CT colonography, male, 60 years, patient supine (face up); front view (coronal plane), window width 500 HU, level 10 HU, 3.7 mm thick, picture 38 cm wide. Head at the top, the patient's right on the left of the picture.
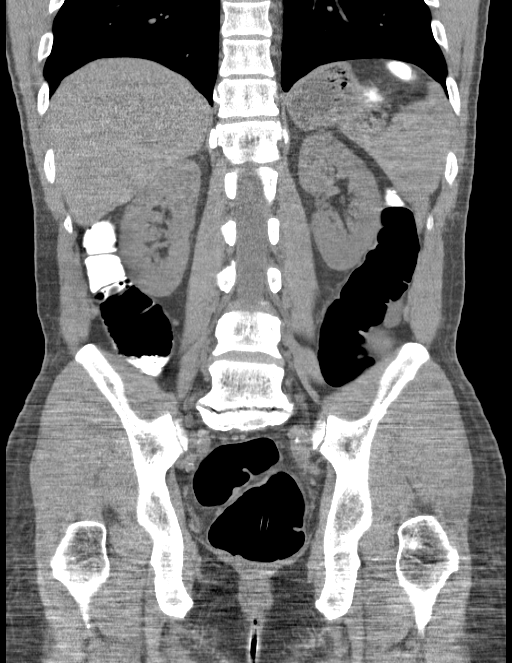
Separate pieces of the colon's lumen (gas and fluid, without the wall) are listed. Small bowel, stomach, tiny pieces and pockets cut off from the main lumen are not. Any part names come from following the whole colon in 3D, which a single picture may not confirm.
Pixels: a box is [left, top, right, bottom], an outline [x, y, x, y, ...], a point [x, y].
The open lumen of the colon shows in 6 places.
1. Ascending colon near the cecum, on the patient's right: outline [103, 221, 113, 226, 116, 249, 108, 253, 118, 258, 123, 278, 131, 283, 122, 289, 122, 295, 133, 286, 151, 303, 127, 319, 141, 317, 158, 306, 171, 336, 168, 353, 148, 354, 148, 346, 138, 354, 132, 350, 125, 353, 119, 336, 112, 334, 117, 324, 103, 316, 105, 303, 95, 297, 97, 291, 91, 291, 86, 263, 89, 254, 84, 246, 87, 230]; 2.5 cm wide; about 45% fluid, tagged bright, near 950 HU, fluid at [84, 221, 131, 302].
2. Upper cecum or lowest ascending colon, on the patient's right: [130, 356, 167, 373]; 1.3 cm wide; filled with fluid, contrast-tagged, about 760 HU.
3. Upper rectum or lowest sigmoid colon, near the midline: outline [260, 439, 273, 443, 277, 458, 258, 472, 243, 465, 240, 472, 248, 476, 244, 482, 233, 485, 227, 497, 219, 503, 202, 503, 194, 488, 195, 476, 202, 463, 218, 448]; 2.8 cm wide; no fluid.
4. Rectum, near the midline: outline [281, 474, 291, 478, 302, 501, 301, 524, 290, 526, 293, 532, 302, 533, 303, 540, 295, 551, 266, 560, 248, 558, 239, 551, 232, 554, 227, 548, 212, 544, 210, 530, 225, 511, 249, 490, 260, 488]; 4.7 cm wide; gas, with bright residue at its wall.
5. Descending colon near the sigmoid colon, on the patient's left: outline [387, 209, 411, 213, 417, 245, 414, 266, 409, 280, 400, 280, 406, 285, 403, 290, 383, 301, 381, 319, 358, 328, 360, 340, 349, 345, 357, 350, 357, 363, 367, 359, 370, 362, 339, 385, 332, 385, 323, 374, 319, 358, 324, 347, 322, 328, 330, 307, 342, 298, 352, 274, 363, 266, 368, 253, 381, 244, 381, 230, 388, 226, 383, 221]; 3.1 cm wide; filled with gas.
6. Splenic flexure running into the transverse colon, on the patient's left: [391, 62, 409, 78]; 0.8 cm wide; filled with fluid, tagged (680 HU).